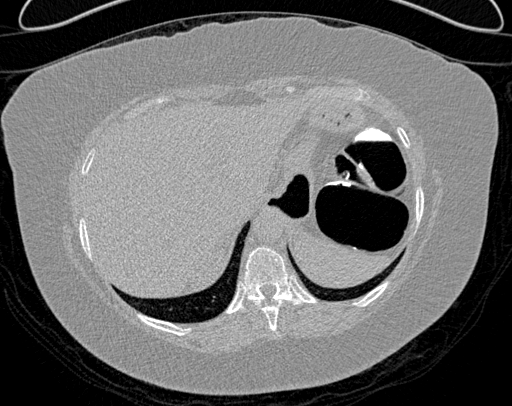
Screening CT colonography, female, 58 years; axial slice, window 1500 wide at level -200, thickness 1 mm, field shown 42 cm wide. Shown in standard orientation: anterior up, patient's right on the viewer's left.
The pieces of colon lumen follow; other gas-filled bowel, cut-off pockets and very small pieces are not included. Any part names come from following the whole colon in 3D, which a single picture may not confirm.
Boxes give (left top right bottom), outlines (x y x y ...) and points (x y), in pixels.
The fluid lies against the anterior wall of the bowel, so the patient is prone.
The slice lies about 18 cm above the iliac crests. 3 separate pieces of colon lumen.
1. Colon, on the patient's left: (315 185 408 250); 4.6 cm wide; gas, with bright residue at its wall.
2. Colon, on the patient's left: outline (339 155 343 156 354 166 354 171 356 175 355 177 357 180 349 178 351 175 348 169 344 169 341 172 338 171 338 167 336 165 336 158); 1.0 cm wide; filled with gas.
3. Colon, on the patient's left: outline (369 128 387 134 400 153 405 174 402 181 394 188 381 189 362 160 359 158 357 162 345 150 350 145 355 145 355 137); 3.1 cm wide; about 20% fluid, tagged (1060 HU), up to 13 mm deep, fluid at (354 128 393 143).